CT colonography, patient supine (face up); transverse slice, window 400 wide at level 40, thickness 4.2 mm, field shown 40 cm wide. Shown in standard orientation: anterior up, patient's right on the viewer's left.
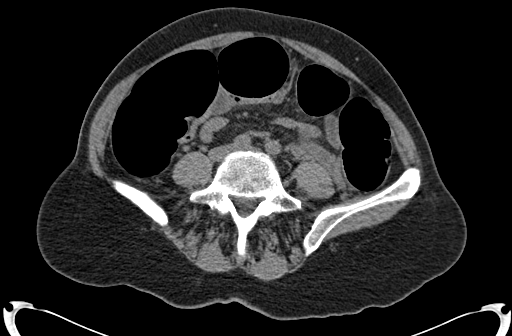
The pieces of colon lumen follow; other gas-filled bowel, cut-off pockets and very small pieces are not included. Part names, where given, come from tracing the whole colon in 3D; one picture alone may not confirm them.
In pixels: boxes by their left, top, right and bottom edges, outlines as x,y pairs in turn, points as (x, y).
Height: about 2 cm below the iliac crests. Colon lumen: 4 pieces.
| Part | Side | Place | Width | Content |
| --- | --- | --- | --- | --- |
| ascending colon near the cecum | on the patient's right | outline (193,51,207,52,215,62,214,94,199,114,189,113,180,118,185,130,174,139,175,147,167,163,152,173,135,173,119,160,114,148,113,127,120,107,152,68) | 4.9 cm | gas-filled, no fluid |
| transverse colon | near the midline | (l=219, t=38, r=287, b=96) | 4.5 cm | gas-filled, no fluid |
| transverse colon | on the patient's left | (l=299, t=66, r=347, b=114) | 3.3 cm | gas-filled, no fluid |
| sigmoid-descending junction | on the patient's left | (l=340, t=100, r=389, b=189) | 3.4 cm | gas-filled, no fluid |